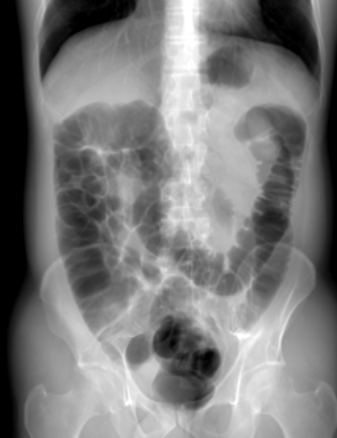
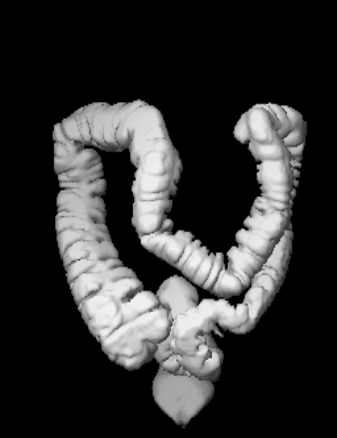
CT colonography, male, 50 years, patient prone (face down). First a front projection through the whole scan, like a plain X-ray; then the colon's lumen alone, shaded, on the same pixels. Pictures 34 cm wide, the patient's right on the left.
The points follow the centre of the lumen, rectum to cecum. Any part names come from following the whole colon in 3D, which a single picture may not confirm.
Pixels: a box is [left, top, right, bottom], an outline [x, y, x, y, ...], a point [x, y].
Rectum: [177, 418] to [178, 390] to [194, 372] to [205, 358].
Rectosigmoid region: [205, 358] to [176, 344] to [177, 338].
Sigmoid colon: [177, 338] to [168, 321] to [176, 290] to [183, 311] to [165, 343] to [184, 366] to [212, 361] to [203, 367] to [190, 337] to [218, 315] to [246, 320].
Junction of the sigmoid and descending colon: [246, 320] to [264, 292] to [275, 260] to [277, 241].
Descending colon: [277, 241] to [270, 207] to [286, 170] to [292, 137].
Left colic (splenic) flexure: [292, 137] to [272, 121] to [256, 124].
Transverse colon: [256, 124] to [273, 156] to [277, 194] to [267, 231] to [245, 263] to [217, 281] to [189, 255] to [154, 239] to [153, 202] to [160, 164] to [148, 131] to [122, 127].
Right colic (hepatic) flexure: [122, 127] to [86, 127] to [69, 145].
Ascending colon: [69, 145] to [82, 182] to [80, 217] to [84, 250] to [88, 266].
Cecum-ascending junction: [88, 266] to [106, 298].
Cecum: [106, 298] to [123, 329] to [129, 336].
Length along the centre, lowest rectum to cecum: 160 cm. Lumen volume: 1,610 mL gas, 80 mL fluid. Most fluid lies in the cecum (30 mL). The lumen is widest in the cecum (4.2 cm). Above the top of the iliac crests, the splenic flexure rises 12 cm and the hepatic flexure 11 cm. The transverse colon reaches down to 4 cm below the top of the iliac crests.